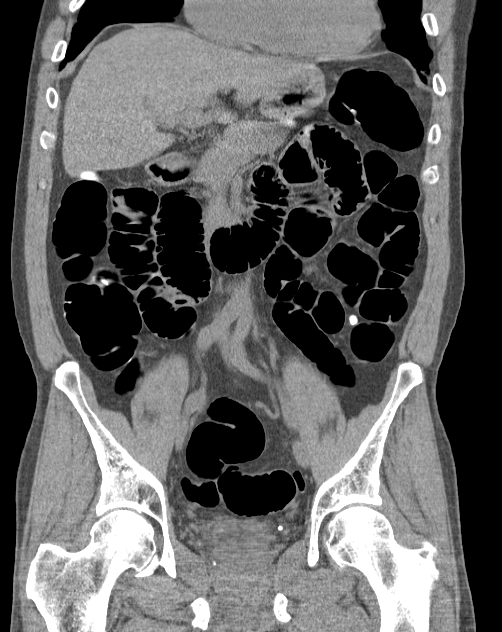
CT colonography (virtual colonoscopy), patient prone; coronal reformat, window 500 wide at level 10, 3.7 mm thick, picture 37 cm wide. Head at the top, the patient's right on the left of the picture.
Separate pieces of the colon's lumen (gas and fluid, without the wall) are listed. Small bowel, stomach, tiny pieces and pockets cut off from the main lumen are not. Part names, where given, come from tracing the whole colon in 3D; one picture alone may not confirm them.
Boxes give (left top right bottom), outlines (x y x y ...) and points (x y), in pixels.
Colon lumen: 9 pieces.
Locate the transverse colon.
Transverse colon running into the hepatic flexure, on the patient's right, (53 182 105 256), 3.1 cm wide, filled with gas; on the patient's right, (64 257 89 278), 1.4 cm wide, gas-filled, no fluid.
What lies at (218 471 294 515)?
Sigmoid colon, 2.6 cm wide, gas-filled, no fluid.
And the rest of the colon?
Ascending colon near the cecum, on the patient's right, (66 285 140 368), 3.5 cm wide, gas only.
Cecum, on the patient's right, (119 365 134 386), 0.9 cm wide, filled with gas.
Sigmoid colon, near the midline, outline (220 399 234 402 253 414 262 428 263 443 256 456 244 461 226 462 219 456 217 461 222 465 214 469 216 475 205 476 189 464 187 450 193 432 202 424 230 430 237 427 233 421 218 419 211 414 212 404), 2.6 cm wide, filled with gas.
Splenic flexure, on the patient's left, outline (334 99 336 99 339 102 339 104 350 113 351 121 344 122 336 117 331 109 331 101), 0.9 cm wide, gas only.
Descending colon running into the splenic flexure, on the patient's left, outline (355 70 361 71 363 78 370 72 382 73 394 88 405 93 421 126 417 144 401 149 369 134 359 119 359 111 347 103 351 99 345 93 337 94 342 79), 3.8 cm wide, no fluid.
Sigmoid-descending junction, on the patient's left, (352 325 390 360), 2.3 cm wide, gas-filled, no fluid.